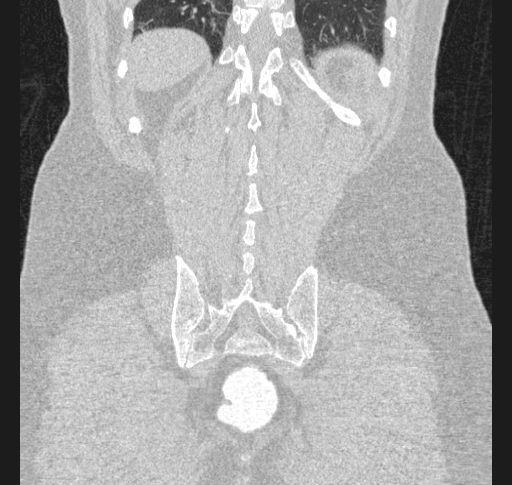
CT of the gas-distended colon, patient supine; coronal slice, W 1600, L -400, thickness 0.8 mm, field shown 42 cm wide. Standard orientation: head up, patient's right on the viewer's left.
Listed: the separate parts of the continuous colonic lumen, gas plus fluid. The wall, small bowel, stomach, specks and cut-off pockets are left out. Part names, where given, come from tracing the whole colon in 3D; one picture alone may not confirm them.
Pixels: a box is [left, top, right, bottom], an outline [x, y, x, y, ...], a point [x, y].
One piece of colon lumen.
Rectum, near the midline, at [216, 367, 276, 431]: 3.9 cm wide, fluid-filled, almost no gas, contrast-tagged, about 410 HU.